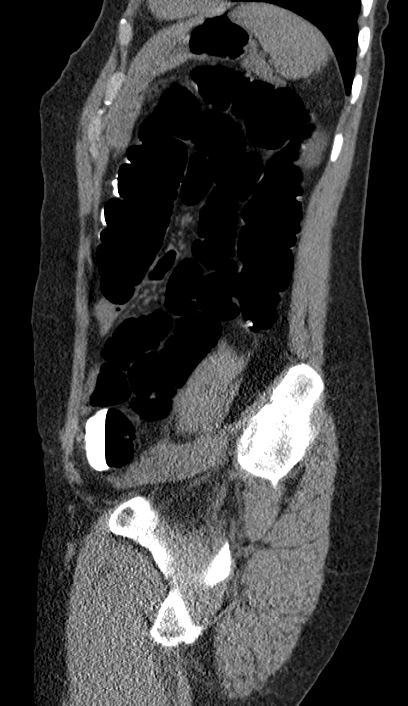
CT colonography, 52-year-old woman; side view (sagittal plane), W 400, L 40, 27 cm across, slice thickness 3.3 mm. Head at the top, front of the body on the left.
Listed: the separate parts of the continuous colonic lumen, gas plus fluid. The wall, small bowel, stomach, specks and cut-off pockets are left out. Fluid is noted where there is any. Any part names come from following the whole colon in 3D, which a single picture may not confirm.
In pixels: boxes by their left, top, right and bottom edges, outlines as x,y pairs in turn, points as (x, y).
Patient prone: fluid settles along the front wall.
The plane lies 6 cm left of the midline. 4 separate pieces of colon lumen.
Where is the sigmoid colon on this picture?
(l=86, t=410, r=132, b=466), 2.3 cm wide, about 50% fluid, contrast-tagged, about 1010 HU, up to 16 mm deep, fluid at (l=86, t=410, r=109, b=466).
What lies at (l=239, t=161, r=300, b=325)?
Descending colon, 3.3 cm wide.
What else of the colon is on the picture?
Left colic (splenic) flexure running into the transverse colon, outline (175,90,189,94,198,110,188,136,164,132,183,145,181,176,152,259,139,281,122,285,130,289,128,297,115,301,105,292,107,279,101,271,99,255,105,244,102,233,109,228,106,206,112,200,126,200,119,190,120,169,134,164,129,158,131,149,144,144,146,124), 3.6 cm wide, gas, with bright residue at its wall.
Descending colon running into the left colic (splenic) flexure, outline (202,70,227,71,250,84,263,84,272,91,287,90,302,115,299,125,277,147,268,148,253,142,248,134,246,116,234,109,234,97,224,108,217,108,212,99,204,97,195,77), 3.4 cm wide.